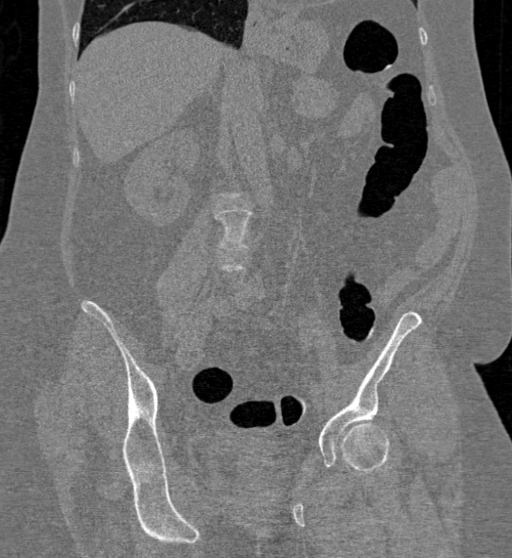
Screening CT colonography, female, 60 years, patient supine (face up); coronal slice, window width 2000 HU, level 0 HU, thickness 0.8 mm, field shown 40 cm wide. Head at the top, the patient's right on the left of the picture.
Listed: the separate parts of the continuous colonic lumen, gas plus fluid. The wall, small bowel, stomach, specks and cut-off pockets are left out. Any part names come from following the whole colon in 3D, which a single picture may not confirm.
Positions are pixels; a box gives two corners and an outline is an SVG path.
The open lumen of the colon shows in 6 places.
1. Rectosigmoid region: x1=193 y1=368 x2=231 y2=402; 2.6 cm wide; gas-filled, no fluid.
2. Sigmoid colon, near the midline: x1=231 y1=401 x2=275 y2=427; 2.0 cm wide; no fluid.
3. Sigmoid colon, on the patient's left: x1=281 y1=396 x2=301 y2=425; 1.5 cm wide; gas-filled; some tagged residue lies along the wall.
4. Junction of the sigmoid and descending colon, on the patient's left: x1=340 y1=276 x2=374 y2=340; 2.4 cm wide; gas-filled; some tagged residue lies along the wall.
5. Splenic flexure, on the patient's left: x1=344 y1=20 x2=397 y2=72; 3.6 cm wide; gas-filled, no fluid.
6. Descending colon, on the patient's left: outline M402 74L413 76L420 86L425 153L408 184L393 196L391 206L377 216L367 215L359 207L368 172L376 162L379 148L395 145L382 137V112L385 102L395 94L389 87L391 81Z; 3.4 cm wide; no fluid.